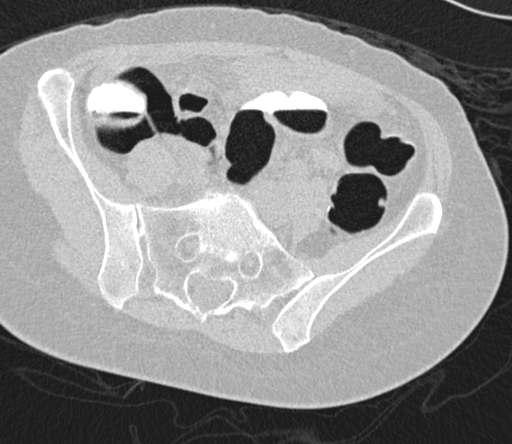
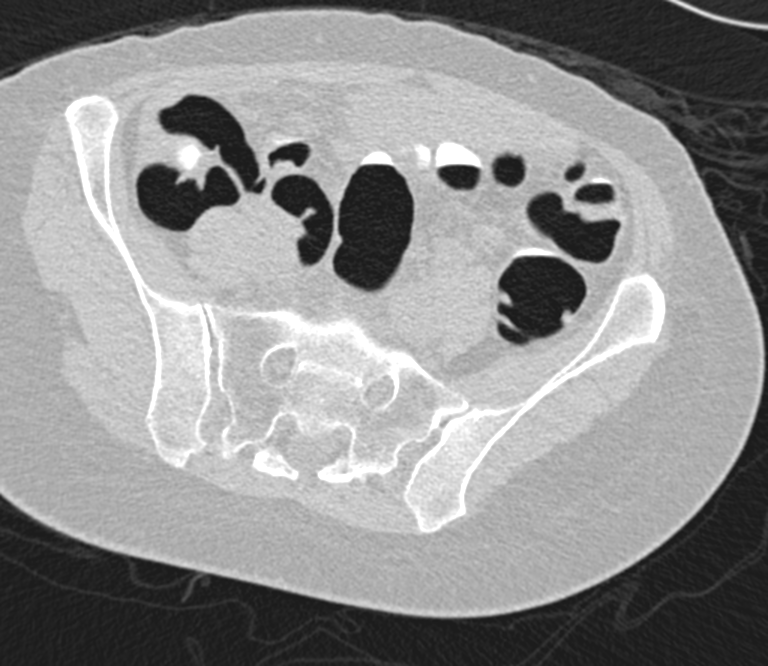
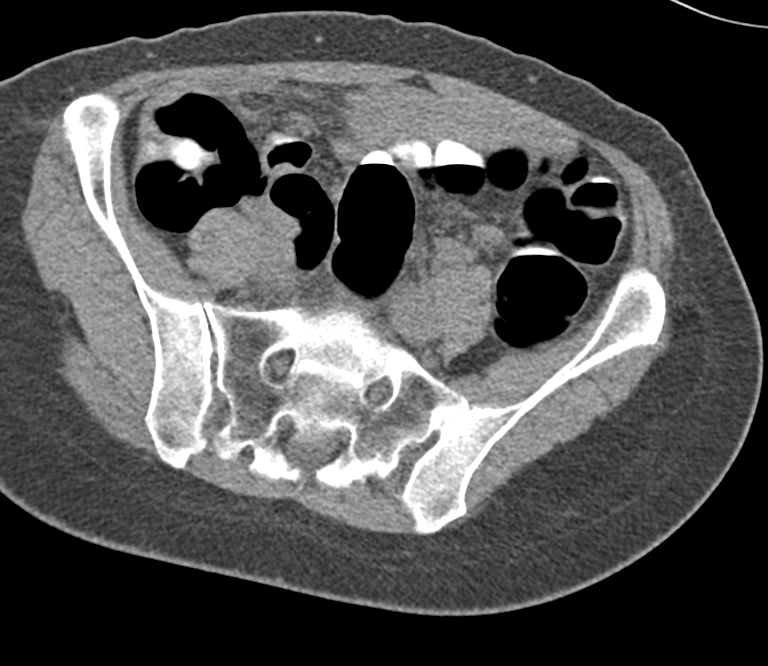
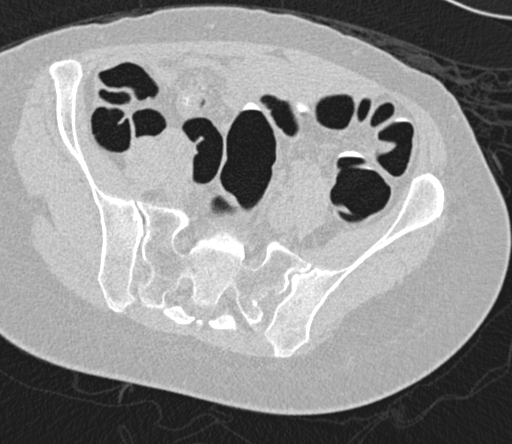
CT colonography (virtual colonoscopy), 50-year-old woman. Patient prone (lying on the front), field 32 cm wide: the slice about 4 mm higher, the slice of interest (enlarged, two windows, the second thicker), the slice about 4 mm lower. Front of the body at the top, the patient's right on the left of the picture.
Height: about 5 cm below the iliac crests.
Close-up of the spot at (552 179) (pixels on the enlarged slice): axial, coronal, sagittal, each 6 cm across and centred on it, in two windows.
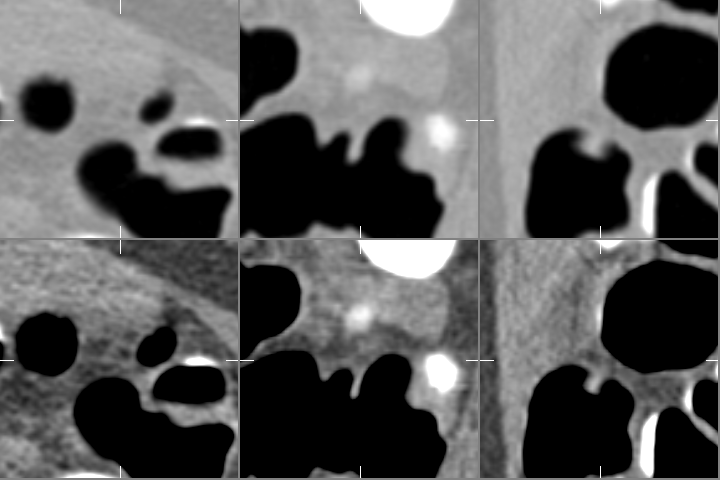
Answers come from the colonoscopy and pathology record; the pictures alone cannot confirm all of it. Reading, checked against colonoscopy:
No polyp was recorded on CT colonography or optical colonoscopy, so a look-alike is likely.